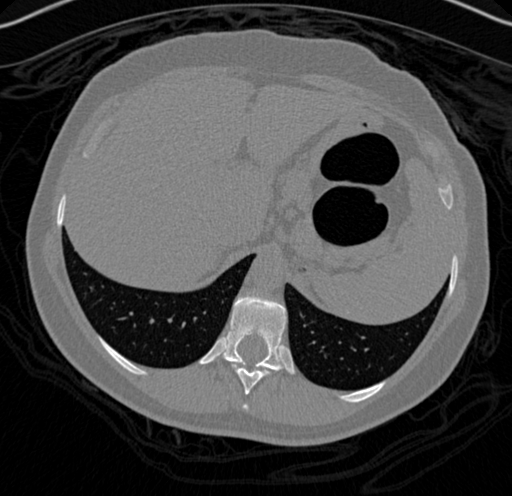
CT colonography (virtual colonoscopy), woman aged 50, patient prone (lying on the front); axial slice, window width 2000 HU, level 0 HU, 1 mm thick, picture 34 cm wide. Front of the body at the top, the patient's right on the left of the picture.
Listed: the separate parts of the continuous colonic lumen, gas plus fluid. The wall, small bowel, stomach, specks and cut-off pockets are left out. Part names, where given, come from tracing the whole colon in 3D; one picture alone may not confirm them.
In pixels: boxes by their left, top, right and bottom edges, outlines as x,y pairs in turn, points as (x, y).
The slice lies about 15 cm above the iliac crests. The open lumen of the colon shows in 2 places.
1. Descending colon near the splenic flexure, on the patient's left: (l=313, t=187, r=387, b=245); 3.9 cm wide; no fluid.
2. Splenic flexure running into the transverse colon, on the patient's left: (l=321, t=133, r=398, b=184); 3.3 cm wide; no fluid.